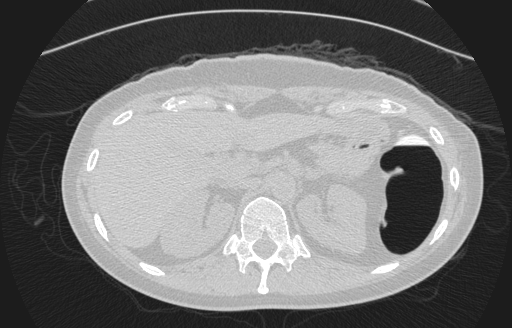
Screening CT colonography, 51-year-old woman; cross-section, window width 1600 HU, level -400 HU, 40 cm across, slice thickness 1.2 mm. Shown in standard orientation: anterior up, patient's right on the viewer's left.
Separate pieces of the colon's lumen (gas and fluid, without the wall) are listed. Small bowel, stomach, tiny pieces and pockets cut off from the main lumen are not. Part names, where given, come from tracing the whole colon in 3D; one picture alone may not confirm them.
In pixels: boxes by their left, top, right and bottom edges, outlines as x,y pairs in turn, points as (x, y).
The fluid lies against the front wall of the bowel, so the patient is prone.
Height: about 16 cm above the iliac crests. The open lumen of the colon shows in one place.
| Part | Side | Place | Width | Content |
| --- | --- | --- | --- | --- |
| splenic flexure | on the patient's left | (l=380, t=136, r=442, b=253) | 4.2 cm | fluid fills about 5%, tagged bright, near 360 HU, up to 9 mm deep, fluid at (l=395, t=136, r=429, b=146) |